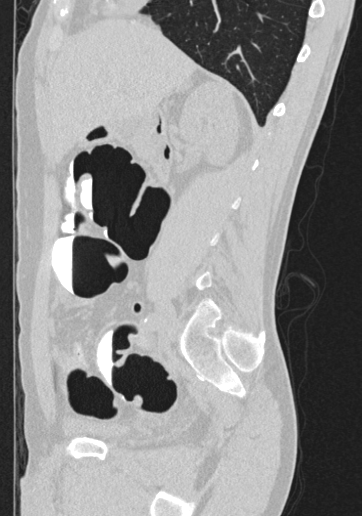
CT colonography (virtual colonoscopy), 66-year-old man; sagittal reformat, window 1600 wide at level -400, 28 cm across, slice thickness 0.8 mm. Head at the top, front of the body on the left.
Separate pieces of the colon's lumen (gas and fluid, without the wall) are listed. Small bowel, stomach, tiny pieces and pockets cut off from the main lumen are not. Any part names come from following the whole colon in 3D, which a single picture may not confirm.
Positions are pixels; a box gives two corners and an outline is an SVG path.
Patient prone (lying on the front): fluid settles along the anterior wall.
The plane lies 4 cm right of the midline. Colon lumen: 4 pieces.
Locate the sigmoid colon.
x1=67 y1=370 x2=116 y2=418, 2.9 cm wide, no fluid; outline M123 326L134 331L126 336L127 347L114 350L121 355L111 362L112 366L118 369L122 367L131 354L146 356L159 363L167 374L165 378L175 385V398L164 411L143 409V397L139 393L127 399L99 369V342L105 334L114 333Z, 2.9 cm wide, fluid fills about 20%, tagged bright, near 1020 HU, up to 13 mm deep, fluid at x1=97 y1=332 x2=113 y2=382.
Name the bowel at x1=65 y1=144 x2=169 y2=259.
Transverse colon, 4.0 cm wide, 10% of it is fluid, tagged bright, near 960 HU, up to 11 mm deep, fluid at x1=65 y1=162 x2=75 y2=190 and x1=80 y1=177 x2=93 y2=209.
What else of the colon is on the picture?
Transverse colon, outline M69 214L82 217L73 227L76 237L110 243L118 253L103 254L108 264L113 269L122 263L127 267L121 281H114L104 291L89 297L71 293L63 286L52 264L54 244L70 234L61 228Z, 4.0 cm wide, about 35% fluid, tagged (860 HU), up to 20 mm deep, fluid at x1=52 y1=214 x2=76 y2=293.